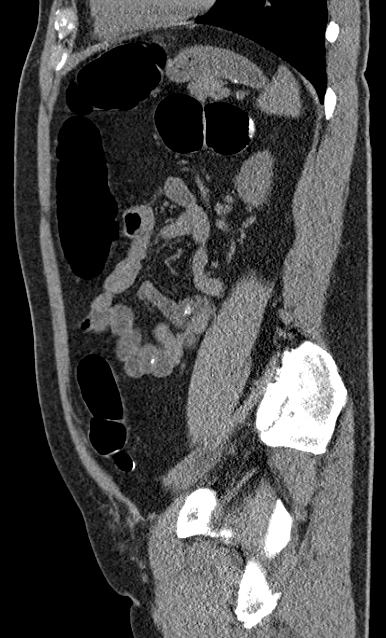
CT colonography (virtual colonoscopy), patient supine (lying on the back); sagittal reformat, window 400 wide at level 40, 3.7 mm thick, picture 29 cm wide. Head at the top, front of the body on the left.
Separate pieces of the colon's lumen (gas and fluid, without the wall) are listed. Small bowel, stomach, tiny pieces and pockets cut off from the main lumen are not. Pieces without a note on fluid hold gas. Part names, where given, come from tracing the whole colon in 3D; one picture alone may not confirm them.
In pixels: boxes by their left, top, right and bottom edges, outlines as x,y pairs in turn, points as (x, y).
The plane lies 6 cm left of the midline. 8 separate pieces of colon lumen.
1. Loop of colon: (l=58, t=119, r=115, b=276); 4.1 cm wide.
2. Loop of colon: outline (73,85,76,86,79,92,87,101,89,107,86,110,79,111,71,106,69,101,69,91); 1.2 cm wide.
3. Loop of colon: (l=78, t=45, r=158, b=108); 4.0 cm wide.
4. Loop of colon: (l=78, t=356, r=120, b=417); 2.4 cm wide.
5. Loop of colon: (l=91, t=420, r=124, b=453); 2.1 cm wide.
6. Loop of colon: (l=117, t=456, r=131, b=470); 0.9 cm wide.
7. Loop of colon: (l=156, t=95, r=202, b=151); 3.1 cm wide.
8. Loop of colon: (l=206, t=103, r=247, b=152); 2.9 cm wide.